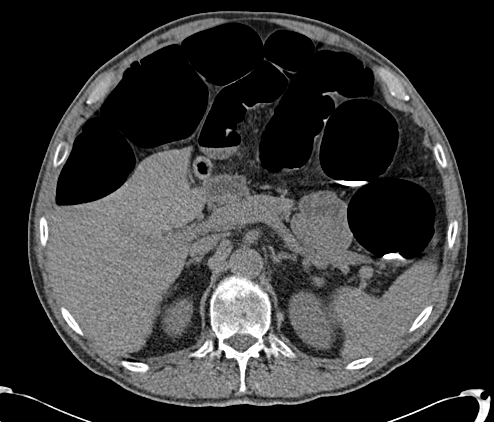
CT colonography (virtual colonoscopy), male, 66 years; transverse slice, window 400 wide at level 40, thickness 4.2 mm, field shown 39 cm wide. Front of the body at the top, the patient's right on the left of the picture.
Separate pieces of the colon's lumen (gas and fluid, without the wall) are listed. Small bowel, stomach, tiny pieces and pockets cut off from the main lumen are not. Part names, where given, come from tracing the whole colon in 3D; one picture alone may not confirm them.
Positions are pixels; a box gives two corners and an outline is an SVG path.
Position: supine (face up), as the fluid layers on the posterior side.
Height: about 13 cm above the iliac crests. Colon lumen: 6 pieces.
1. Loop of colon, on the patient's right: x1=57 y1=120 x2=133 y2=203; 4.2 cm wide; filled with gas.
2. Loop of colon, on the patient's right: x1=102 y1=46 x2=206 y2=145; 6.1 cm wide; no fluid.
3. Loop of colon, near the midline: x1=183 y1=24 x2=262 y2=84; 4.2 cm wide; gas only.
4. Loop of colon, on the patient's left: outline M321 52L353 57L362 71L370 72L371 82L358 94L337 89L321 91L319 95L328 97L332 108L320 118L321 126L311 138L308 156L298 166L269 165L262 150L263 137L299 75Z; 3.7 cm wide; filled with gas.
5. Loop of colon, on the patient's left: x1=321 y1=100 x2=396 y2=185; 5.5 cm wide; a little fluid, tagged (1270 HU), up to 5 mm deep, fluid at x1=337 y1=179 x2=364 y2=185.
6. Loop of colon, on the patient's left: x1=348 y1=179 x2=432 y2=258; 5.6 cm wide; under 5% fluid, contrast-tagged, about 680 HU, up to 7 mm deep, fluid at x1=381 y1=250 x2=401 y2=258.
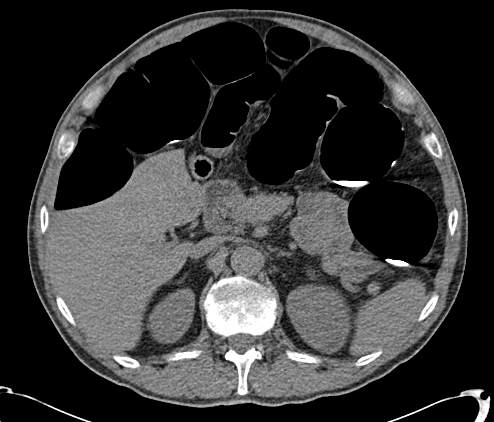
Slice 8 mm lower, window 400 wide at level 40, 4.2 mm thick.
6 separate pieces of colon lumen.
1. Loop of colon, on the patient's right: x1=56 y1=130 x2=131 y2=207; 4.3 cm wide; gas only.
2. Loop of colon, on the patient's right: outline M178 43L208 88L204 111L186 137L139 151L100 124L97 111L122 75L129 83L135 81L131 71L152 88L151 79L137 63Z; 4.8 cm wide; gas only.
3. Loop of colon, near the midline: x1=183 y1=24 x2=264 y2=83; 4.3 cm wide; no fluid.
4. Loop of colon, on the patient's left: outline M324 48L346 52L369 66L380 83L379 96L375 100L348 103L338 94L326 92L324 96L334 101L335 110L323 122L309 161L283 179H262L250 165L253 140L270 118L272 103L289 76L312 53Z; 4.3 cm wide; filled with gas.
5. Loop of colon, on the patient's left: x1=322 y1=105 x2=402 y2=185; 5.5 cm wide; under 5% fluid, contrast-tagged, about 1050 HU, up to 5 mm deep, fluid at x1=334 y1=179 x2=365 y2=185.
6. Loop of colon, on the patient's left: x1=349 y1=182 x2=435 y2=265; 5.8 cm wide; a little fluid, tagged bright, near 830 HU, up to 7 mm deep, fluid at x1=385 y1=257 x2=409 y2=265.
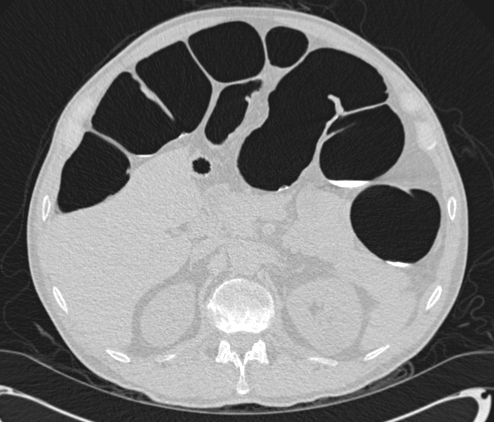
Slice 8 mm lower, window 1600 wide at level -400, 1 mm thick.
The open lumen of the colon shows in 6 places.
1. Loop of colon, on the patient's right: x1=58 y1=132 x2=129 y2=211; 4.4 cm wide; no fluid.
2. Loop of colon, on the patient's right: outline M179 41L211 86L198 124L151 153L131 152L95 129L92 118L102 98L124 72L138 83L146 98L171 120L175 119L139 76L136 66Z; 4.2 cm wide; gas-filled, no fluid.
3. Loop of colon, near the midline: x1=189 y1=21 x2=264 y2=81; 4.5 cm wide; gas-filled, no fluid.
4. Loop of colon, on the patient's left: outline M322 48L350 54L374 68L382 78L386 98L345 110L340 98L329 93L326 97L334 104L335 112L325 122L310 161L296 179L275 190L251 185L238 166L242 145L268 118L269 95L283 77L309 53Z; 4.8 cm wide; gas only.
5. Loop of colon, on the patient's left: x1=320 y1=105 x2=403 y2=186; 4.6 cm wide; fluid fills about 5%, tagged (1040 HU), up to 6 mm deep, fluid at x1=330 y1=179 x2=366 y2=186.
6. Loop of colon, on the patient's left: x1=351 y1=185 x2=439 y2=266; 5.4 cm wide; a little fluid, tagged bright, near 530 HU, up to 5 mm deep, fluid at x1=386 y1=260 x2=411 y2=266.